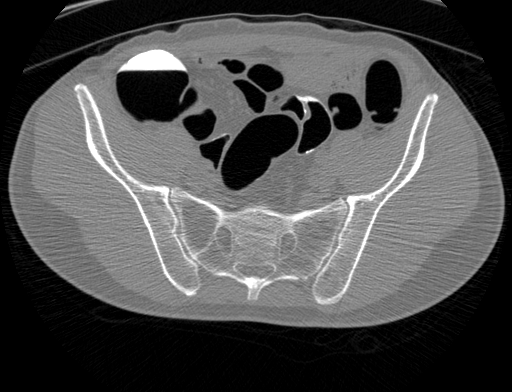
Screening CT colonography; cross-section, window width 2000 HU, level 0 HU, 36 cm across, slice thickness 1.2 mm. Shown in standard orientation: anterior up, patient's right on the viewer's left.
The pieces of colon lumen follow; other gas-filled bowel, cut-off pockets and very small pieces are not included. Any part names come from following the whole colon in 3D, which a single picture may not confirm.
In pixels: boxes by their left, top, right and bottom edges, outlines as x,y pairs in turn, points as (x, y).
Patient prone (lying on the front): fluid settles along the anterior wall.
The slice lies about 8 cm below the top of the iliac crests. 3 separate pieces of colon lumen.
1. Cecum, on the patient's right: (l=117, t=50, r=195, b=120); 4.5 cm wide; 25% of it is fluid, contrast-tagged, about 1740 HU, up to 16 mm deep, fluid at (l=118, t=50, r=185, b=72).
2. Sigmoid colon, near the midline: outline (271,115,284,115,295,123,295,141,285,151,271,156,266,169,249,183,238,189,228,186,222,174,222,165,229,148,251,121); 2.9 cm wide; no fluid.
3. Sigmoid colon near the descending colon, on the patient's left: (l=366, t=61, r=400, b=122); 2.4 cm wide; filled with gas.